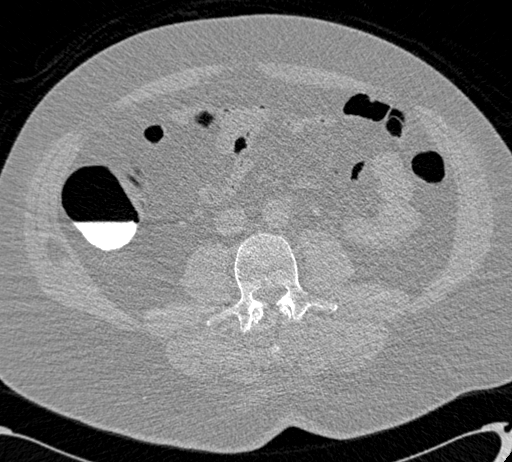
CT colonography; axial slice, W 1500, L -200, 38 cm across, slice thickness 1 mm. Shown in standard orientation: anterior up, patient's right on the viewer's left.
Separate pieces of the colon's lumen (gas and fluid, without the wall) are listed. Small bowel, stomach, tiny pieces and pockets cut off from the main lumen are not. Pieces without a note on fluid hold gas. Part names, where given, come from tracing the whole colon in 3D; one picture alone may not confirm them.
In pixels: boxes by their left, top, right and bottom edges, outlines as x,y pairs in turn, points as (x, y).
Patient supine (lying on the back): fluid settles along the posterior wall.
Level: about 5 cm above the top of the iliac crests. 2 separate pieces of colon lumen.
1. Ascending colon, on the patient's right: (l=62, t=166, r=138, b=249); 4.3 cm wide; fluid fills about 30%, tagged (940 HU), up to 23 mm deep, fluid at (l=75, t=219, r=135, b=249).
2. Descending colon, on the patient's left: (l=412, t=152, r=443, b=181); 1.9 cm wide.